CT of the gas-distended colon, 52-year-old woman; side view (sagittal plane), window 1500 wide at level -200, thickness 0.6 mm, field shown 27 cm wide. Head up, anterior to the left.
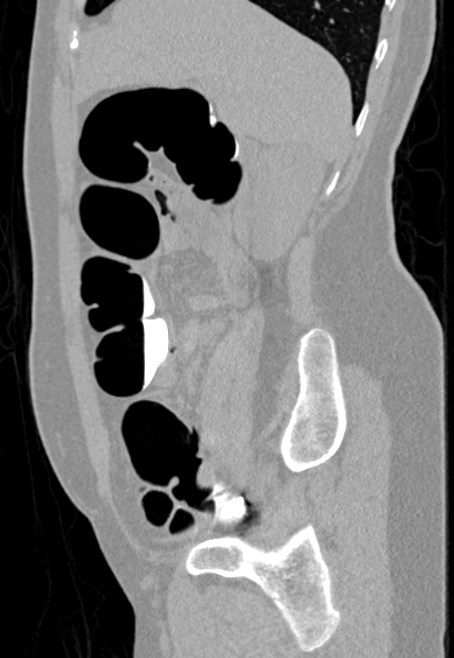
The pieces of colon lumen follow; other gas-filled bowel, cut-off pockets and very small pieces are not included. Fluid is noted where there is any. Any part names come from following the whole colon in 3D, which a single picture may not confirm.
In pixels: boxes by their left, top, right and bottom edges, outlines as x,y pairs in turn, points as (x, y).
Patient supine (face up): fluid settles along the back wall.
The plane lies 6 cm right of the midline. The open lumen of the colon shows in 7 places.
Colon at (l=79, t=89, r=240, b=202): 3.5 cm wide, under 5% fluid, tagged bright, near 410 HU, up to 4 mm deep, fluid at (l=234, t=141, r=239, b=155). Colon at (l=80, t=186, r=158, b=258): 3.6 cm wide. Colon at (l=81, t=257, r=167, b=395): 3.2 cm wide, about 20% fluid, tagged (1080 HU), up to 17 mm deep, fluid at (l=139, t=277, r=167, b=388). Colon at outline (138,401,152,401,171,412,187,430,188,440,195,431,194,455,200,463,194,481,197,489,209,491,200,504,211,501,201,510,174,495,172,490,180,482,177,475,172,475,165,485,154,484,142,478,133,465,122,426,130,405): 3.5 cm wide. Colon at (l=143, t=491, r=172, b=525): 1.5 cm wide. Colon at (l=170, t=509, r=192, b=531): 0.9 cm wide. Colon at (l=215, t=497, r=243, b=516): 0.9 cm wide, filled with fluid, contrast-tagged, about 900 HU.